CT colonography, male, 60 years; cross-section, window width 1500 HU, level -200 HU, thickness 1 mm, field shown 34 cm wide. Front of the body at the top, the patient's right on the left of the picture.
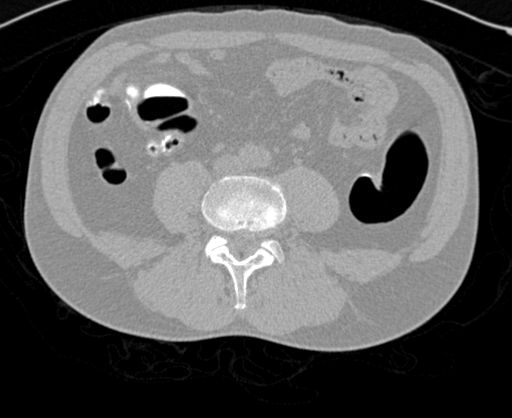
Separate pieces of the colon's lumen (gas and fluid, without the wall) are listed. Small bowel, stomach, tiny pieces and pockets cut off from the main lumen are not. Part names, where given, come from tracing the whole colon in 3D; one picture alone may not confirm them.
In pixels: boxes by their left, top, right and bottom edges, outlines as x,y pairs in turn, points as (x, y).
The fluid lies against the anterior wall of the bowel, so the patient is prone (lying on the front).
The slice lies about 1 cm above the top of the iliac crests. 3 separate pieces of colon lumen.
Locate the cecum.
On the patient's right, (l=138, t=84, r=186, b=119), 2.2 cm wide, fluid fills about 35%, tagged (1010 HU), up to 11 mm deep, fluid at (l=142, t=84, r=184, b=100); on the patient's right, outline (181,116,187,116,193,119,195,121,194,126,186,131,177,127,168,127,162,129,159,127,163,123), 0.9 cm wide, filled with gas.
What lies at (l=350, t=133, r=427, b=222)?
Descending colon, 2.7 cm wide, gas only.